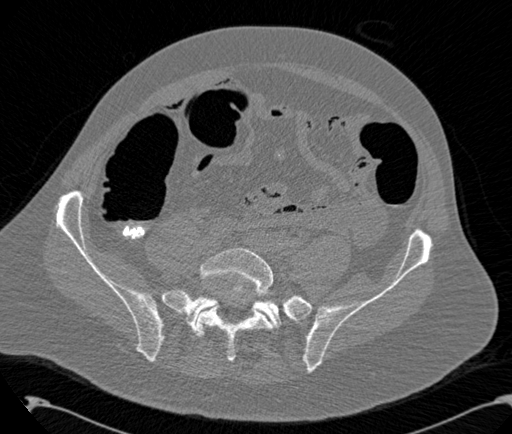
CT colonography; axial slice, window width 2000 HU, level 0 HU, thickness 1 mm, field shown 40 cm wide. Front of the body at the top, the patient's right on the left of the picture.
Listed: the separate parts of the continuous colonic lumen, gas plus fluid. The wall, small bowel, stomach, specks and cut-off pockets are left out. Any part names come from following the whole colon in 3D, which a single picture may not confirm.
Boxes give (left top right bottom), outlines (x y x y ...) and points (x y), in pixels.
Position: supine (lying on the back), as the fluid layers on the posterior side.
Height: about 4 cm below the iliac crests. 4 separate pieces of colon lumen.
| Part | Side | Place | Width | Content |
| --- | --- | --- | --- | --- |
| ascending colon | on the patient's right | (103 114 177 239) | 4.4 cm | 10% of it is fluid, tagged (500 HU), up to 17 mm deep, fluid at (109 218 154 239) |
| cecum | on the patient's right | (186 89 246 146) | 3.4 cm | filled with gas |
| colon | on the patient's right | (198 155 211 169) | 0.5 cm | no fluid |
| junction of the sigmoid and descending colon | on the patient's left | (360 123 416 203) | 3.0 cm | filled with gas |